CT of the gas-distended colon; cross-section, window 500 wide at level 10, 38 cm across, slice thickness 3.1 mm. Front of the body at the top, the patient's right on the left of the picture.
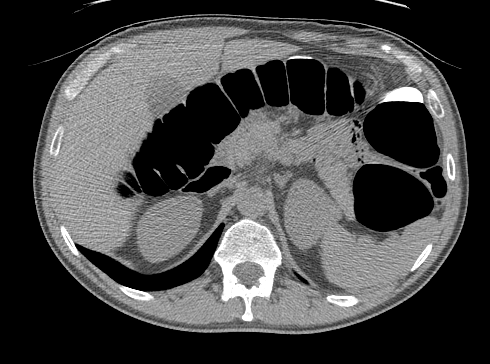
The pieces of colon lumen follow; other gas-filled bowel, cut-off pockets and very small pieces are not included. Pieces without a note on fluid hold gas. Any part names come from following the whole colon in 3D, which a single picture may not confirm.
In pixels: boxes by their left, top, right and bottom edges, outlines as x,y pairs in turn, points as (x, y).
Patient prone (lying on the front): fluid settles along the anterior wall.
Level: about 13 cm above the iliac crests. The open lumen of the colon shows in 7 places.
1. Colon, on the patient's right: outline (208,85,217,87,235,111,238,122,218,142,207,139,213,152,197,175,190,177,180,163,171,159,186,180,176,188,171,188,161,171,148,163,167,190,159,194,146,192,138,178,136,162,157,121,163,125,167,115,181,105,186,108,189,96); 3.7 cm wide.
2. Colon, near the midline: outline (243,70,248,70,250,72,262,100,262,103,258,106,252,107,249,105,244,115,240,113,222,82,222,79,227,75,234,75); 2.2 cm wide.
3. Colon, near the midline: (l=257, t=61, r=287, b=104); 1.9 cm wide.
4. Colon, on the patient's left: (l=288, t=59, r=323, b=113); 2.6 cm wide; gas, with bright residue at its wall.
5. Colon, on the patient's left: (l=327, t=70, r=352, b=113); 1.7 cm wide.
6. Colon, on the patient's left: (l=354, t=165, r=432, b=230); 4.7 cm wide.
7. Colon, on the patient's left: (l=364, t=87, r=438, b=166); 4.7 cm wide; fluid fills about 10%, tagged (930 HU), up to 15 mm deep, fluid at (l=381, t=87, r=422, b=105).